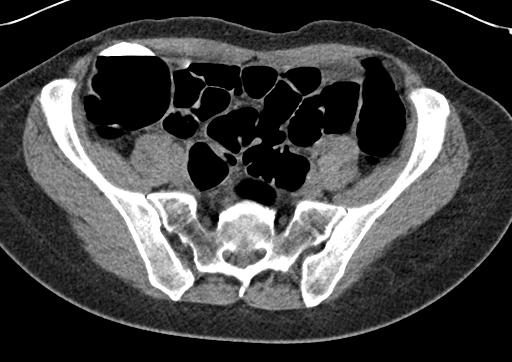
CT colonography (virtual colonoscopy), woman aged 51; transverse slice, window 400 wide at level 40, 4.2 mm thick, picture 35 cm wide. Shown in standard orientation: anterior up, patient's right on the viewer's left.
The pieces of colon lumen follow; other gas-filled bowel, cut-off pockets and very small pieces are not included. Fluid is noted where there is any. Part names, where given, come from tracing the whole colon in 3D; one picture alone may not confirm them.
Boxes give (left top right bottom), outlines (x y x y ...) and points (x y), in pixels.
Patient prone (face down): fluid settles along the anterior wall.
Level: about 6 cm below the iliac crests. The open lumen of the colon shows in 7 places.
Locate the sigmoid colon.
On the patient's right, (189 144 226 187), 2.2 cm wide; near the midline, outline (243 109 255 111 252 120 255 132 262 116 277 125 276 130 283 134 283 139 270 146 273 151 282 155 286 148 289 154 306 161 307 167 297 187 279 185 274 175 267 179 261 173 248 171 254 160 245 162 244 154 263 143 261 135 255 135 245 142 242 134 235 133 235 151 208 133 213 121), 2.1 cm wide; near the midline, (242 183 270 199), 0.9 cm wide; on the patient's left, outline (380 75 385 76 392 85 392 87 387 90 367 95 365 91 368 82 371 78), 1.1 cm wide.
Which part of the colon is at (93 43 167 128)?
Cecum, 4.5 cm wide, fluid fills about 15%, tagged bright, near 690 HU, up to 10 mm deep, fluid at (100 43 155 57).
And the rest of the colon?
Cecum near the ascending colon, on the patient's right, outline (88 99 95 100 99 104 109 118 109 122 97 122 89 117 86 107), 1.1 cm wide.
Junction of the sigmoid and descending colon, on the patient's left, (358 96 403 153), 2.9 cm wide.
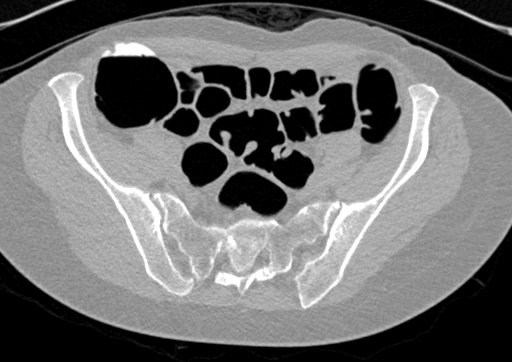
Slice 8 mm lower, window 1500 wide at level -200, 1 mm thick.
The open lumen of the colon shows in 5 places.
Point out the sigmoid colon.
On the patient's right, (182 143 226 185), 2.7 cm wide; near the midline, outline (260 109 275 115 276 130 283 136 281 143 270 148 272 159 283 160 296 151 310 160 312 170 302 186 292 187 272 170 268 171 254 162 247 163 245 157 258 147 255 139 247 141 237 155 230 147 232 134 228 130 218 132 221 144 210 135 217 119 242 112 251 118 255 110), 2.0 cm wide; near the midline, (219 172 286 214), 2.2 cm wide; sigmoid colon near the descending colon, on the patient's left, (357 65 399 142), 2.6 cm wide.
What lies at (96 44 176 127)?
Cecum, 4.9 cm wide, about 10% fluid, contrast-tagged, about 670 HU, up to 10 mm deep, fluid at (102 44 156 58).
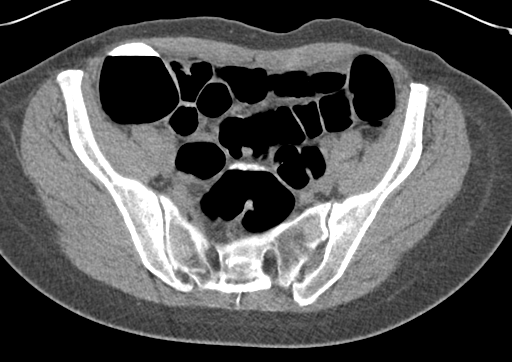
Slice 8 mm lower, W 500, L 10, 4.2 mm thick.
Colon lumen: 6 pieces.
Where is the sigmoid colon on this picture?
On the patient's right, (176 144 223 176), 2.1 cm wide; near the midline, (203 171 293 227), 2.5 cm wide; near the midline, (220 118 267 156), 1.9 cm wide; on the patient's left, outline (284 147 294 148 298 157 305 149 317 150 323 163 322 172 315 176 310 164 306 162 303 165 306 183 301 186 293 186 282 177 278 170 285 163 285 160 276 155 278 151), 1.5 cm wide; sigmoid colon near the descending colon, on the patient's left, (351 56 393 119), 2.6 cm wide.
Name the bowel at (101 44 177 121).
Cecum, 4.7 cm wide, 10% of it is fluid, tagged (690 HU), up to 10 mm deep, fluid at (109 44 158 57).